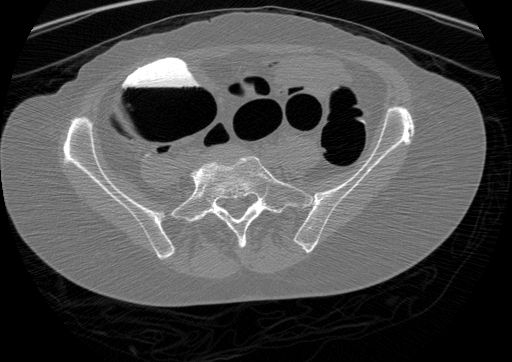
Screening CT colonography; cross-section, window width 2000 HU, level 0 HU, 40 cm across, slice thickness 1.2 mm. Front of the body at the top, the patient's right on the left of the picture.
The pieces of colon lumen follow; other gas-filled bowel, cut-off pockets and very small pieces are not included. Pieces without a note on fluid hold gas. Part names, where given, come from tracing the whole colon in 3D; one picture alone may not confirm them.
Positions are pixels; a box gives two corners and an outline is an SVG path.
Patient prone (face down): fluid settles along the front wall.
Height: about 3 cm below the top of the iliac crests. The open lumen of the colon shows in 4 places.
| Part | Side | Place | Width | Content |
| --- | --- | --- | --- | --- |
| cecum near the ascending colon | on the patient's right | x1=123 y1=57 x2=216 y2=141 | 5.5 cm | about 30% fluid, tagged (1100 HU), up to 27 mm deep, fluid at x1=123 y1=57 x2=202 y2=90 |
| sigmoid colon | near the midline | x1=233 y1=99 x2=281 y2=140 | 2.9 cm | gas |
| sigmoid colon | on the patient's left | x1=286 y1=94 x2=321 y2=130 | 2.7 cm | gas |
| sigmoid-descending junction | on the patient's left | x1=321 y1=87 x2=364 y2=165 | 3.2 cm | gas |